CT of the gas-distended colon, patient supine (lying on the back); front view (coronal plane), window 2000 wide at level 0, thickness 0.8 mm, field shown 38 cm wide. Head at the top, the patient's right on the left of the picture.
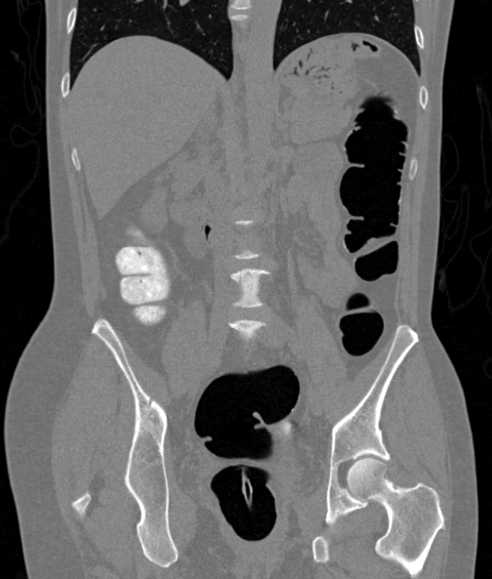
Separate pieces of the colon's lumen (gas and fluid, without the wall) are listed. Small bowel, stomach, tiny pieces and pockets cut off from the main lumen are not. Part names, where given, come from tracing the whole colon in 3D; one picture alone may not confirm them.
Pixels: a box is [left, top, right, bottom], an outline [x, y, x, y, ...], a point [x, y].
The open lumen of the colon shows in 8 places.
1. Ascending colon, on the patient's right: [116, 246, 168, 300]; 3.3 cm wide; filled with fluid, tagged bright, near 720 HU.
2. Cecum-ascending junction, on the patient's right: [131, 303, 165, 324]; 1.6 cm wide; filled with fluid, tagged bright, near 630 HU.
3. Sigmoid colon near the rectum, across the midline: [195, 366, 298, 457]; 4.2 cm wide; gas-filled, no fluid.
4. Rectum, near the midline: [211, 466, 275, 539]; 2.3 cm wide; gas-filled, no fluid.
5. Descending colon, on the patient's left: [340, 98, 406, 251]; 4.0 cm wide; gas only.
6. Junction of the sigmoid and descending colon, on the patient's left: [340, 313, 382, 355]; 2.7 cm wide; gas only.
7. Descending colon near the sigmoid colon, on the patient's left: [348, 294, 367, 308]; 1.0 cm wide; no fluid.
8. Descending colon, on the patient's left: outline [394, 241, 397, 245, 397, 259, 393, 272, 384, 273, 372, 280, 366, 280, 358, 275, 355, 266, 358, 258, 376, 251]; 2.0 cm wide; filled with gas.